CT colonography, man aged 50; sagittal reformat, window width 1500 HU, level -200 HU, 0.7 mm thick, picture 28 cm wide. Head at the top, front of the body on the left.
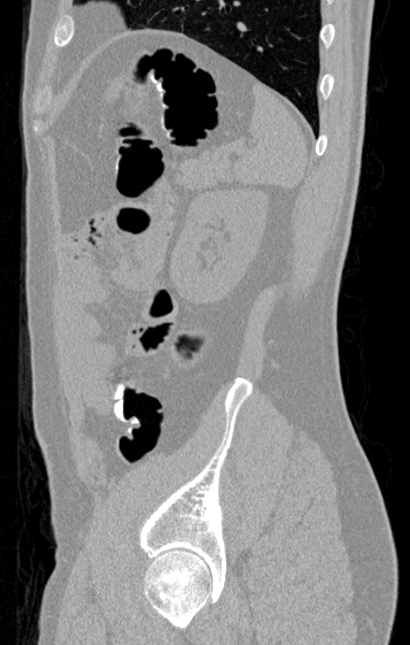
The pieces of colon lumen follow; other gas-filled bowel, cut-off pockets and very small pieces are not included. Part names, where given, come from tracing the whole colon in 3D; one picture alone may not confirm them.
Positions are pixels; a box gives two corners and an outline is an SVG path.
Patient prone: fluid settles along the anterior wall.
The plane lies 8 cm left of the midline. The open lumen of the colon shows in 4 places.
1. Junction of the sigmoid and descending colon: outline M120 386L123 391L132 390L136 394L143 393L154 398L161 406L155 409L161 415L155 444L132 461L121 451L120 440L122 437L132 440L133 430L140 428L142 424L134 414L121 420L115 413L114 407L119 399L115 396Z; 1.6 cm wide; about 10% fluid, tagged (1040 HU), up to 9 mm deep, fluid at x1=114 y1=386 x2=126 y2=420.
2. Transverse colon: x1=117 y1=139 x2=163 y2=196; 2.8 cm wide; gas-filled, no fluid.
3. Transverse colon near the splenic flexure: x1=120 y1=126 x2=139 y2=135; 0.5 cm wide; no fluid.
4. Descending colon running into the splenic flexure: outline M161 49L171 52V61L177 54H182L194 64L192 72L200 69L212 79L214 91L206 96L215 98L216 123L213 128H204L205 136L196 138L194 145L172 142L176 138L171 135L173 129L166 127L165 112L169 106L164 101L163 77L156 78V70L152 67L142 78L138 76L140 60Z; 3.0 cm wide; gas-filled; some tagged residue lies along the wall.